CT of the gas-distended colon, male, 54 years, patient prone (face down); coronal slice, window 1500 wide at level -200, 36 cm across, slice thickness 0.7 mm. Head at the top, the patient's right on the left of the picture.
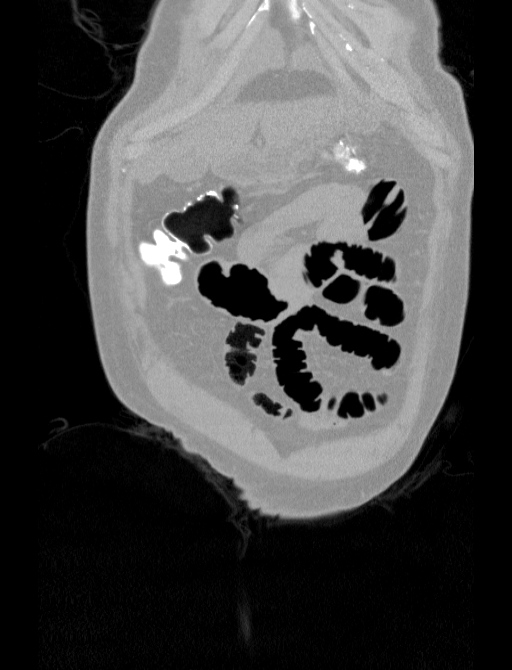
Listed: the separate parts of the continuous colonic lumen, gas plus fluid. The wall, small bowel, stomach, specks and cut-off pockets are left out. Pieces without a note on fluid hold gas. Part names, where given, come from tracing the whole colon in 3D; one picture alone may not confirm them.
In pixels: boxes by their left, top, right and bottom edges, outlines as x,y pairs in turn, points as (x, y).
The open lumen of the colon shows in one place.
Transverse colon, on the patient's right, at outline (227,190,236,197,238,206,231,211,233,218,228,221,231,233,220,238,204,236,210,247,206,252,182,247,185,258,171,255,168,259,179,265,181,279,171,286,164,284,158,271,140,260,140,243,153,242,153,232,165,229,168,213,184,209,207,191,223,196): 2.9 cm wide, both gas and fluid.